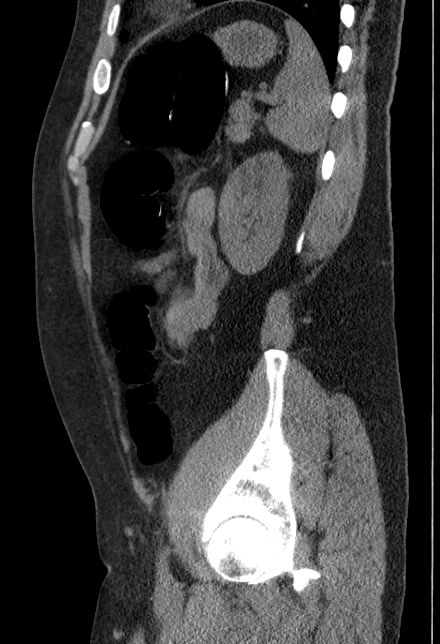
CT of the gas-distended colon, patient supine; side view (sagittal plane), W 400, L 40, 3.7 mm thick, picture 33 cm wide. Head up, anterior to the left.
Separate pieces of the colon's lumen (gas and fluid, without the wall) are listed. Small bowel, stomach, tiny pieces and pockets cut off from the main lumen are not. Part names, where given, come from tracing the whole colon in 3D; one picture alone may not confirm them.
Positions are pixels; a box gives two corners and an outline is an SVG path.
The plane lies 9 cm left of the midline. 4 separate pieces of colon lumen.
1. Descending colon: x1=102 y1=153 x2=168 y2=245; 3.2 cm wide; filled with gas.
2. Descending colon near the sigmoid colon: outline M124 294L138 299L145 309L144 315L151 339V345L140 348L145 354H149L155 365L141 382H131L127 379L118 359L122 353L138 347L116 345L109 323V313L114 300Z; 2.8 cm wide; gas only.
3. Stretch from the descending colon to the transverse colon: x1=120 y1=39 x2=227 y2=149; 3.5 cm wide; almost all gas.
4. Junction of the sigmoid and descending colon: x1=130 y1=387 x2=167 y2=458; 2.5 cm wide; gas-filled, no fluid.